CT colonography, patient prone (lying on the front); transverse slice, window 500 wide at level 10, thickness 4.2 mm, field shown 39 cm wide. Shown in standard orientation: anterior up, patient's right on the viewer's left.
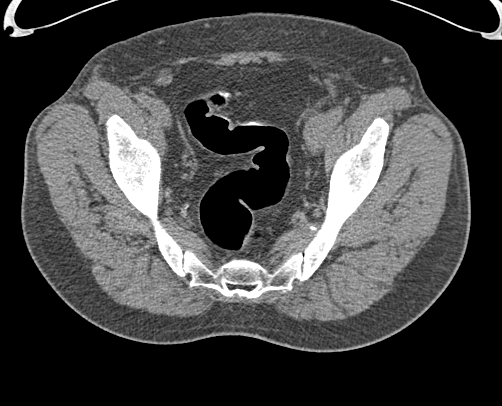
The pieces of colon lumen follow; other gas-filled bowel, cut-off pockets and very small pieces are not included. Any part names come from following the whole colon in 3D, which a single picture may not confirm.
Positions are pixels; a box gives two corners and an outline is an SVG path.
The slice lies about 10 cm below the top of the iliac crests. Colon lumen: one piece.
1. Sigmoid colon near the rectum, across the midline: outline M197 102L206 106L205 118L226 121L229 132L238 127H263L285 135L283 158L287 178L278 200L252 207L239 195L235 196L250 216L239 246L221 245L212 239L202 222L201 203L225 177L258 171L261 166L254 158L267 147L257 144L234 152L209 148L192 131L187 116L188 107Z; 3.3 cm wide; gas, with bright residue at its wall.